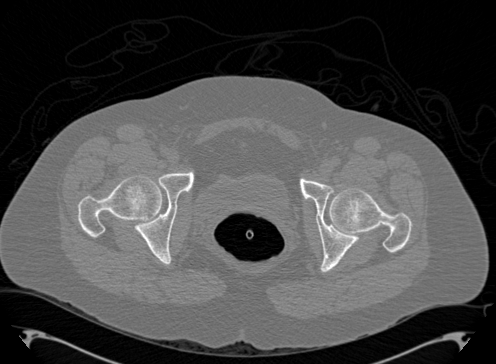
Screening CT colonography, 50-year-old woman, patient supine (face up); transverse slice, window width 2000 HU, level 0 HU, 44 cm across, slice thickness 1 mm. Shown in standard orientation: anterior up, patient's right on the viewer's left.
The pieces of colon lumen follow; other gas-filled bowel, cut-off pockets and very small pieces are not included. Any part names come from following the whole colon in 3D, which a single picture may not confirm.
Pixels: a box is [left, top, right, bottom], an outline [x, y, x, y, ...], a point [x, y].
The slice lies about 15 cm below the top of the iliac crests. The open lumen of the colon shows in one place.
1. Rectum, near the midline: [215, 214, 283, 260]; 3.8 cm wide; no fluid.
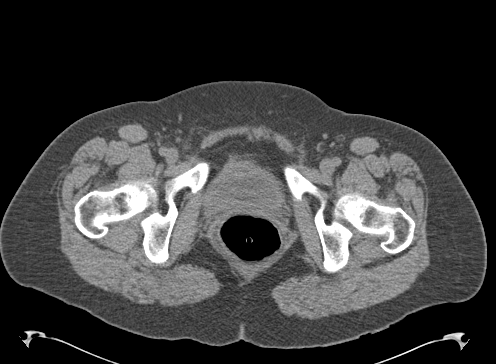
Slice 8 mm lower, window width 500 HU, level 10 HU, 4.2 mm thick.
The open lumen of the colon shows in one place.
1. Rectum, near the midline: [222, 218, 278, 258]; 3.3 cm wide; no fluid.
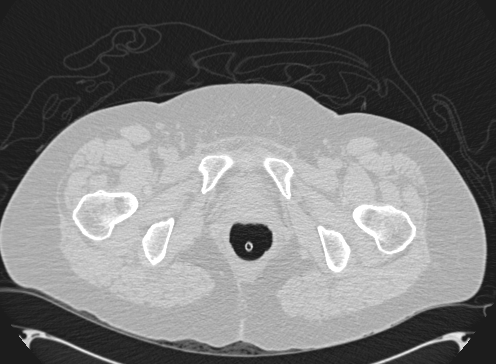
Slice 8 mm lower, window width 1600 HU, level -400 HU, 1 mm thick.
One piece of colon lumen.
1. Rectum, near the midline: [230, 224, 271, 259]; 3.0 cm wide; no fluid.